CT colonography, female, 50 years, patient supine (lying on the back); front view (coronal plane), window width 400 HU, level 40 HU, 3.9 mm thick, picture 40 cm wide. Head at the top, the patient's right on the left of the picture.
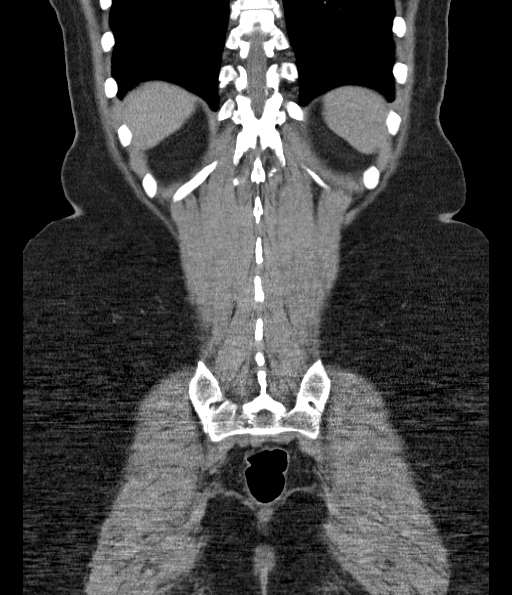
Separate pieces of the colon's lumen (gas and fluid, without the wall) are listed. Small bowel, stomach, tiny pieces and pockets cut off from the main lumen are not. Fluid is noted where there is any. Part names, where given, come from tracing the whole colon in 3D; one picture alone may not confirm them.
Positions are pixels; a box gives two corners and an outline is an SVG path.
Colon lumen: one piece.
Rectum, near the midline, at x1=247 y1=451 x2=285 y2=500: 2.5 cm wide.